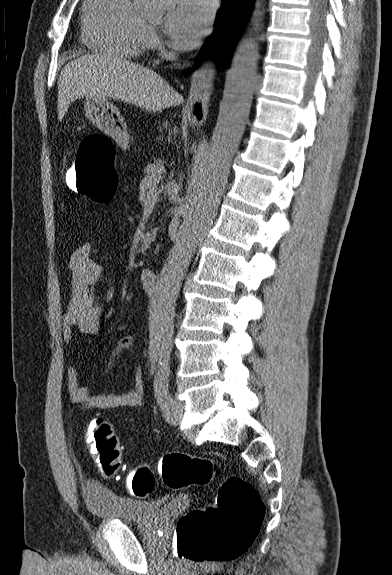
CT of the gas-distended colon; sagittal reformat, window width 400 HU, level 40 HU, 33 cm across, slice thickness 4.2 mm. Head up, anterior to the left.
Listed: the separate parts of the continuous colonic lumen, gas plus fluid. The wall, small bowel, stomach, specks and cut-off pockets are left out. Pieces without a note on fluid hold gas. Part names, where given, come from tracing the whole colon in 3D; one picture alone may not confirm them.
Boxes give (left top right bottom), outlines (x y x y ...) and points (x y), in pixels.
The fluid lies against the front wall of the bowel, so the patient is prone (lying on the front).
The plane lies in the midline. 5 separate pieces of colon lumen.
Transverse colon at (67 135 116 201): 3.3 cm wide, fluid fills about 10%, tagged bright, near 1090 HU, up to 9 mm deep, fluid at (67 162 77 190). Sigmoid colon at outline (105 425 108 426 107 430 109 432 106 433 102 437 102 439 105 442 109 442 113 438 114 443 111 450 114 452 116 451 117 454 105 465 102 464 99 466 96 459 102 455 104 450 98 449 96 452 92 452 92 444 96 444 97 442 88 440 88 437 91 430 99 432): 1.1 cm wide, fluid fills about 25%, tagged (470 HU), up to 8 mm deep, fluid at (88 430 96 440), (91 444 98 451) and (96 458 102 465). Sigmoid colon at (127 469 153 494): 1.8 cm wide, 25% of it is fluid, tagged (610 HU), up to 9 mm deep, fluid at (127 470 137 492). Upper rectum or lowest sigmoid colon at (163 454 210 487): 2.5 cm wide, gas-filled; some tagged residue lies along the wall. Rectum at outline (231 481 241 482 254 491 262 505 263 514 253 538 242 551 227 559 175 555 174 546 179 545 179 534 175 532 179 532 180 520 191 513 216 511 220 489): 4.1 cm wide, gas, with bright residue at its wall.